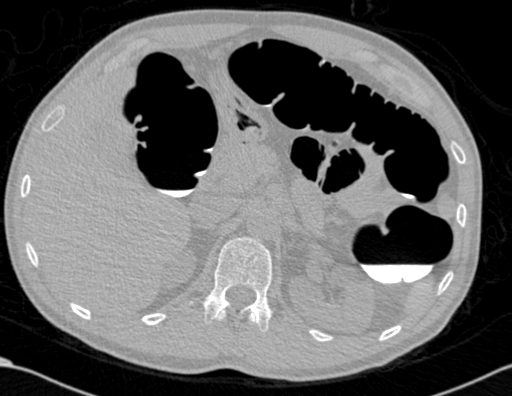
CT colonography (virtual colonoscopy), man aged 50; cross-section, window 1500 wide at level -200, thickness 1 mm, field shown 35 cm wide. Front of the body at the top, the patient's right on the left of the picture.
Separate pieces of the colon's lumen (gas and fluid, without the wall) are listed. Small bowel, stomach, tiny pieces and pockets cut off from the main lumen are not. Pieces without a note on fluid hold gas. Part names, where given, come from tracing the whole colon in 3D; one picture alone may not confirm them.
Boxes give (left top right bottom), outlines (x y x y ...) and points (x y), in pixels.
The fluid lies against the posterior wall of the bowel, so the patient is supine.
The slice lies about 12 cm above the top of the iliac crests. Colon lumen: 3 pieces.
1. Hepatic flexure, on the patient's right: (124 53 217 196); 4.5 cm wide; a little fluid, contrast-tagged, about 880 HU, up to 6 mm deep, fluid at (159 188 192 196).
2. Transverse colon near the splenic flexure, on the patient's left: outline (269 39 308 49 320 57 320 68 327 62 339 68 352 80 353 95 363 85 371 97 376 93 384 104 424 119 447 158 447 175 433 197 420 201 394 187 384 165 395 150 381 154 374 140 356 139 354 120 342 131 312 129 308 122 295 128 273 110 284 91 268 103 248 95 230 74 230 57 251 43 260 49); 4.0 cm wide; gas, with bright residue at its wall.
3. Descending colon, on the patient's left: (353 206 452 282); 3.8 cm wide; fluid fills about 20%, tagged bright, near 1270 HU, up to 14 mm deep, fluid at (361 262 431 282).